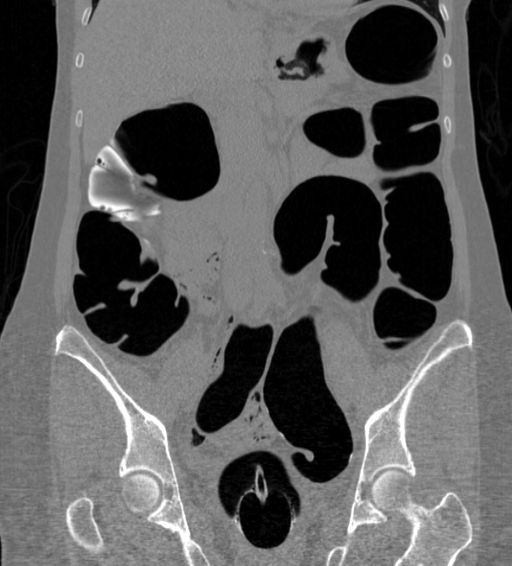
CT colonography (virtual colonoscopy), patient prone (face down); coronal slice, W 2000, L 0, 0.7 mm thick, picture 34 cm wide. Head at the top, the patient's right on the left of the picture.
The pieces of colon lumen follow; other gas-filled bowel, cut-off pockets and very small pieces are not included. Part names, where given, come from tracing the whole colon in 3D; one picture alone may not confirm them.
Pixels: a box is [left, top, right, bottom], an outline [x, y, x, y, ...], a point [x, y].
Colon lumen: 12 pieces.
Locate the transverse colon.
On the patient's left, [304, 108, 364, 156], 3.0 cm wide, gas only; on the patient's left, [382, 173, 452, 299], 4.3 cm wide, gas-filled, no fluid.
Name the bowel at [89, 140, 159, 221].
Ascending colon near the hepatic flexure, 2.8 cm wide, part gas, part fluid.
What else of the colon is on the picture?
Ascending colon near the cecum, on the patient's right, outline [90, 211, 108, 214, 110, 222, 119, 223, 136, 237, 141, 266, 148, 260, 157, 265, 156, 272, 145, 279, 123, 278, 116, 285, 119, 291, 133, 290, 129, 297, 131, 307, 137, 304, 139, 293, 160, 274, 173, 282, 173, 305, 177, 307, 181, 297, 186, 300, 183, 322, 151, 353, 138, 355, 121, 349, 119, 346, 129, 337, 126, 332, 116, 341, 107, 342, 92, 331, 85, 317, 105, 309, 104, 302, 82, 312, 78, 308, 75, 276, 86, 274, 80, 267, 77, 237, 82, 218], 4.0 cm wide, gas only.
Hepatic flexure, on the patient's right, [117, 103, 219, 200], 5.0 cm wide, filled with gas.
Sigmoid colon near the rectum, near the midline, outline [240, 325, 250, 329, 271, 327, 271, 342, 262, 373, 248, 390, 236, 417, 216, 430, 205, 431, 197, 421, 198, 408, 206, 390, 223, 374, 225, 350], 2.8 cm wide, filled with gas.
Rectum, near the midline, outline [254, 452, 267, 452, 279, 460, 298, 498, 296, 510, 291, 504, 292, 497, 280, 491, 288, 504, 289, 526, 284, 539, 270, 547, 254, 545, 246, 537, 239, 513, 249, 491, 260, 504, 266, 502, 272, 489, 268, 487, 264, 470, 255, 470, 253, 488, 243, 492, 232, 514, 227, 512, 220, 497, 219, 485, 225, 469, 234, 460], 2.9 cm wide, gas-filled; some tagged residue lies along the wall.
Sigmoid colon, on the patient's left, outline [304, 318, 312, 322, 323, 380, 343, 415, 351, 439, 346, 465, 325, 481, 311, 480, 294, 464, 295, 453, 303, 454, 307, 462, 313, 461, 314, 453, 286, 438, 275, 425, 264, 399, 266, 376, 279, 338, 287, 327], 4.2 cm wide, gas-filled, no fluid.
Sigmoid colon, on the patient's left, [274, 176, 381, 299], 3.4 cm wide, filled with gas.
Splenic flexure, on the patient's left, [346, 6, 436, 83], 5.1 cm wide, filled with gas.
Descending colon, on the patient's left, [372, 97, 439, 169], 2.5 cm wide, filled with gas.
Sigmoid-descending junction, on the patient's left, [374, 288, 435, 337], 3.0 cm wide, no fluid.